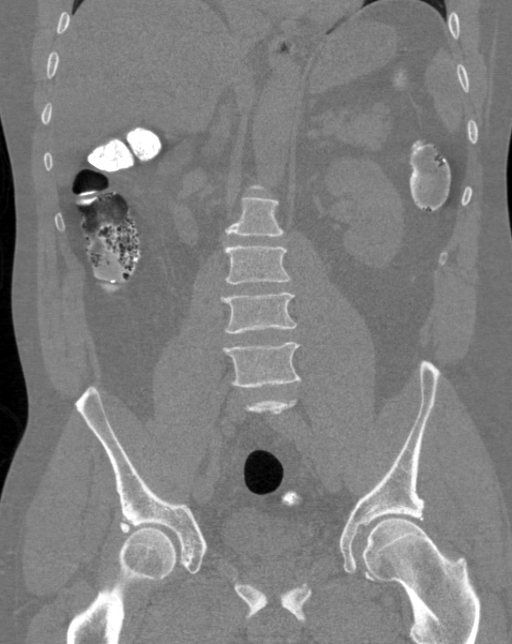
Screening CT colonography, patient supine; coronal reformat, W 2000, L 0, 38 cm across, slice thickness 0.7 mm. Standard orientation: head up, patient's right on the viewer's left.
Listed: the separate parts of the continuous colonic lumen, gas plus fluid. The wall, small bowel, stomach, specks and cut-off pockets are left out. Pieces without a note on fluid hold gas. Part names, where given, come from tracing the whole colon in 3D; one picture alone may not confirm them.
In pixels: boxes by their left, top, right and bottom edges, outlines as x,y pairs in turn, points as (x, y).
4 separate pieces of colon lumen.
1. Ascending colon near the hepatic flexure, on the patient's right: outline (83,170,105,178,105,187,92,195,105,201,109,198,107,195,117,194,123,201,124,218,133,225,139,238,136,247,141,256,134,264,134,271,114,290,100,285,86,250,91,242,84,230,85,213,77,202,81,197,73,190); 3.6 cm wide; part gas, part fluid.
2. Hepatic flexure, on the patient's right: outline (136,128,150,131,158,137,160,148,152,158,141,160,136,157,133,159,132,165,120,168,100,168,89,161,88,156,94,149,112,139,118,139,125,143,127,134); 2.2 cm wide; fluid-filled, almost no gas, tagged (1260 HU).
3. Rectosigmoid region, near the midline: (l=245, t=451, r=281, b=493); 2.7 cm wide.
4. Descending colon, on the patient's left: (l=410, t=141, r=449, b=210); 2.8 cm wide; filled with fluid, about 160 HU.